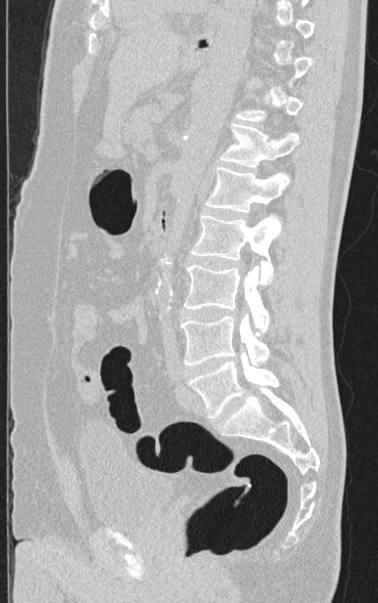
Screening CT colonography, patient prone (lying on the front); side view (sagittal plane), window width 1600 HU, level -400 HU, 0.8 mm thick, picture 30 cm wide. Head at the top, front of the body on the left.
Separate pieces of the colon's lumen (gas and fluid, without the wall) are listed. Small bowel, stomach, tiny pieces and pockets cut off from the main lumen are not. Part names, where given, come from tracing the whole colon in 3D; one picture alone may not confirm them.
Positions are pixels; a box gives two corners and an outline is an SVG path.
The plane lies 2 cm left of the midline. Colon lumen: 4 pieces.
| Part | Place | Width | Content |
| --- | --- | --- | --- |
| transverse colon | x1=90 y1=170 x2=135 y2=233 | 3.3 cm | gas only |
| sigmoid colon | outline M116 347H123L130 353L125 364L131 374L130 385L139 419V427L132 432L118 427L116 419L111 415V403L108 399V396L116 390L106 389L102 381V361Z | 2.2 cm | filled with gas |
| sigmoid colon near the rectum | x1=137 y1=422 x2=232 y2=472 | 2.8 cm | gas-filled, no fluid |
| rectum | outline M253 455L266 458L285 476L286 503L279 519L248 548H234L223 554L207 548L186 555L190 518L230 487L244 486L232 505L235 508L240 504L252 484L248 476L235 473L236 466Z | 3.8 cm | gas only |